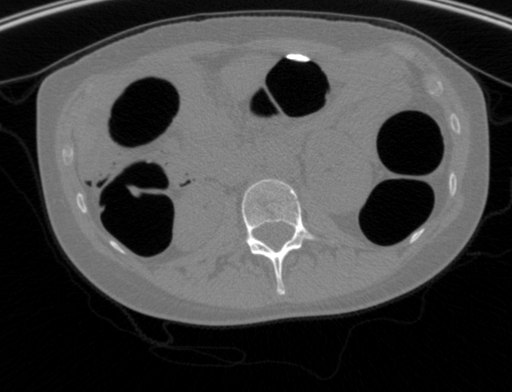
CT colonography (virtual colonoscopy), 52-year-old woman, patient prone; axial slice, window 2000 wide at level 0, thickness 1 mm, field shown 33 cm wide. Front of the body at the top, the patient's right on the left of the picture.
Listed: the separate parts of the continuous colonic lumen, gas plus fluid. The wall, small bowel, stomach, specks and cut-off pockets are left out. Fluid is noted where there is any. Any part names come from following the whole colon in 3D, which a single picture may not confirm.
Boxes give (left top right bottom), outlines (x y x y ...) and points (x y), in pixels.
Height: about 9 cm above the top of the iliac crests. 6 separate pieces of colon lumen.
| Part | Side | Place | Width | Content |
| --- | --- | --- | --- | --- |
| hepatic flexure running into the ascending colon | on the patient's right | (100 163 172 255) | 3.5 cm | gas |
| cecum | on the patient's right | (110 78 177 146) | 3.5 cm | gas |
| transverse colon | near the midline | outline (261 90 264 92 267 99 275 109 275 112 266 115 258 113 252 108 253 98) | 1.1 cm | gas |
| transverse colon | near the midline | (266 54 327 115) | 3.4 cm | about 5% fluid, contrast-tagged, about 1180 HU, up to 6 mm deep, fluid at (285 54 310 62) |
| descending colon near the splenic flexure | on the patient's left | (359 179 433 244) | 3.6 cm | gas |
| transverse colon | on the patient's left | (377 111 442 174) | 4.0 cm | gas |